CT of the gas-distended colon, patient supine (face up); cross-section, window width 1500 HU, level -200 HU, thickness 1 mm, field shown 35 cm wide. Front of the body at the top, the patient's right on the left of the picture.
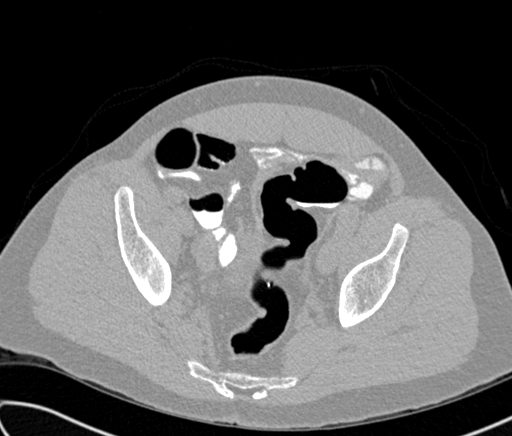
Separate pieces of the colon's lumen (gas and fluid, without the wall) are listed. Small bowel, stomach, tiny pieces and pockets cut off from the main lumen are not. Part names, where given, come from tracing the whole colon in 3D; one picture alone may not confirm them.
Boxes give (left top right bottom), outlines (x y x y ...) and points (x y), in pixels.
The slice lies about 10 cm below the iliac crests. The open lumen of the colon shows in 3 places.
Cecum, on the patient's right, at (156 129 195 176): 2.5 cm wide, fluid fills about 20%, tagged bright, near 450 HU, up to 8 mm deep, fluid at (159 165 190 176). Rectum near the sigmoid colon, near the midline, at outline (259 282 264 282 268 289 271 288 271 283 273 287 283 292 287 302 287 318 280 333 265 343 257 352 243 350 236 352 232 345 232 338 237 334 248 332 258 319 263 319 267 314 267 309 253 296 253 291): 1.7 cm wide, gas only. Sigmoid colon near the rectum, near the midline, at outline (312 161 333 168 345 182 346 193 332 207 302 206 287 196 284 201 293 211 301 210 313 219 316 236 302 256 286 258 277 267 267 265 262 259 266 252 285 248 291 242 286 237 273 235 264 225 261 199 264 184 284 175 294 182 295 169 304 171): 2.9 cm wide, 5% of it is fluid, contrast-tagged, about 810 HU, up to 5 mm deep, fluid at (298 201 339 207).